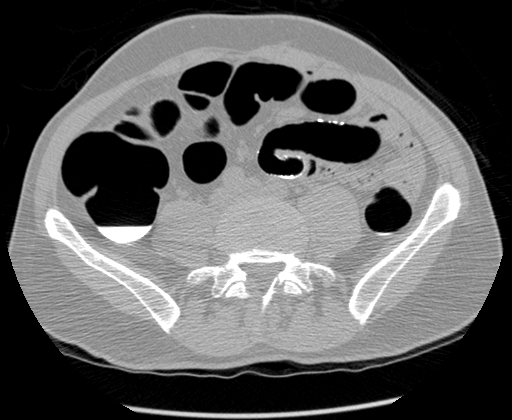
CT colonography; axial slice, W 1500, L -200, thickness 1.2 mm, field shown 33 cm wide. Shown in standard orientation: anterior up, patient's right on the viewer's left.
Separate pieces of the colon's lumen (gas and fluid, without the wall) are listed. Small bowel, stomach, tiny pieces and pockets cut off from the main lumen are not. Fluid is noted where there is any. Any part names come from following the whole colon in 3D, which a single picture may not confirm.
Pixels: a box is [left, top, right, bottom], an outline [x, y, x, y, ...], a point [x, y].
The fluid lies against the back wall of the bowel, so the patient is supine.
Height: about 2 cm below the top of the iliac crests. The open lumen of the colon shows in 4 places.
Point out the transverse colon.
On the patient's right, [152, 101, 178, 134], 1.6 cm wide.
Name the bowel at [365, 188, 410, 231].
Sigmoid-descending junction, 2.2 cm wide.
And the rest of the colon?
Cecum near the ascending colon, on the patient's right, [62, 132, 168, 242], 4.1 cm wide, about 10% fluid, contrast-tagged, about 1330 HU, up to 12 mm deep, fluid at [98, 224, 150, 242].
Cecum, on the patient's right, [115, 122, 146, 138], 0.8 cm wide.